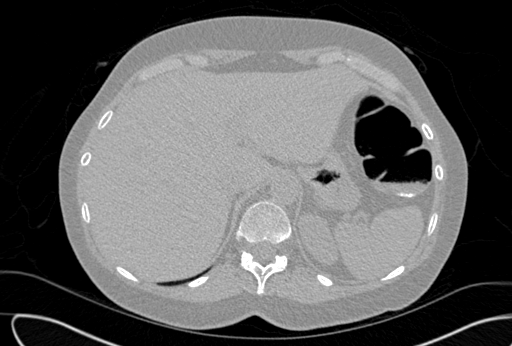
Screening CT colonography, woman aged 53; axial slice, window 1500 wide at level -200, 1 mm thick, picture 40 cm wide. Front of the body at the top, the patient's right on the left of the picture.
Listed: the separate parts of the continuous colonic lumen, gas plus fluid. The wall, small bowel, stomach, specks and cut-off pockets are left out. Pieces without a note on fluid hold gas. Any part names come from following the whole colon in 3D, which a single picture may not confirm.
In pixels: boxes by their left, top, right and bottom edges, outlines as x,y pairs in turn, points as (x, y).
Position: supine (face up), as the fluid layers on the posterior side.
Height: about 15 cm above the top of the iliac crests. The open lumen of the colon shows in 2 places.
| Part | Side | Place | Width | Content |
| --- | --- | --- | --- | --- |
| left colic (splenic) flexure | on the patient's left | (l=355, t=106, r=431, b=198) | 3.8 cm | about 15% fluid, up to 16 mm deep, fluid at (l=380, t=179, r=430, b=198) |
| transverse colon near the left colic (splenic) flexure | on the patient's left | outline (368,97,376,97,383,104,357,116,361,102) | 1.0 cm | gas |